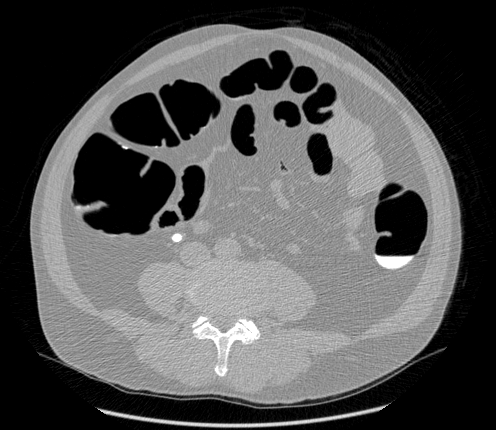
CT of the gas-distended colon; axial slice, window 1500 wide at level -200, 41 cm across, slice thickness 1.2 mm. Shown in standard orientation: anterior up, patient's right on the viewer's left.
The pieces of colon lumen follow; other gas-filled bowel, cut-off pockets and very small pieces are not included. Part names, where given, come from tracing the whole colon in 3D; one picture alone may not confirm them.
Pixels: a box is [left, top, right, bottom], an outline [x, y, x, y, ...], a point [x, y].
Patient supine (face up): fluid settles along the posterior wall.
The slice lies about 1 cm above the iliac crests. The open lumen of the colon shows in 5 places.
1. Cecum, on the patient's right: [72, 133, 174, 233]; 4.8 cm wide; a little fluid, up to 5 mm deep, fluid at [76, 204, 87, 209].
2. Sigmoid colon, on the patient's right: outline [146, 93, 151, 93, 155, 97, 164, 120, 178, 139, 176, 145, 167, 145, 164, 137, 161, 138, 160, 145, 136, 142, 124, 137, 115, 129, 111, 118, 115, 110, 121, 104]; 3.6 cm wide; gas-filled, no fluid.
3. Sigmoid colon, on the patient's right: outline [177, 80, 203, 86, 219, 103, 215, 116, 211, 112, 206, 123, 200, 126, 196, 133, 190, 132, 187, 139, 182, 138, 160, 94, 163, 86, 172, 86]; 3.6 cm wide; filled with gas.
4. Descending colon, on the patient's left: [375, 191, 426, 268]; 3.4 cm wide; 15% of it is fluid, tagged bright, near 870 HU, up to 12 mm deep, fluid at [376, 254, 411, 268].
5. Junction of the sigmoid and descending colon, on the patient's left: [380, 184, 400, 199]; 0.8 cm wide; filled with gas.